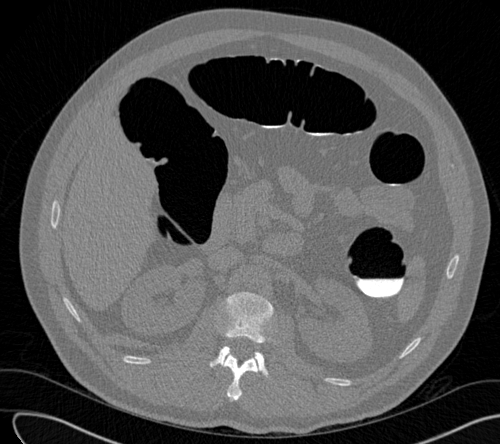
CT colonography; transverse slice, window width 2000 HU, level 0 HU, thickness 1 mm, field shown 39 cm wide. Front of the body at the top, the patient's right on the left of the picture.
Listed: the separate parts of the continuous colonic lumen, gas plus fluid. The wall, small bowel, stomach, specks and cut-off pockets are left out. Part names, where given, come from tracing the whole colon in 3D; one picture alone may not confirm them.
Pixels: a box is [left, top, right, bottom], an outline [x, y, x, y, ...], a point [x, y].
Patient supine: fluid settles along the back wall.
Level: about 10 cm above the iliac crests. 5 separate pieces of colon lumen.
1. Hepatic flexure running into the ascending colon, on the patient's right: outline [144, 78, 173, 87, 213, 129, 210, 136, 217, 136, 224, 143, 226, 176, 214, 201, 210, 231, 203, 242, 196, 242, 161, 204, 155, 168, 166, 164, 168, 158, 146, 157, 140, 149, 142, 143, 131, 141, 121, 124, 120, 103, 132, 85]; 5.0 cm wide; filled with gas.
2. Ascending colon, on the patient's right: outline [159, 217, 166, 218, 175, 229, 189, 242, 180, 243, 175, 241, 167, 229, 165, 230, 165, 234, 163, 234, 158, 226]; 0.9 cm wide; gas-filled, no fluid.
3. Transverse colon, across the midline: [189, 56, 375, 135]; 4.8 cm wide; gas-filled; some tagged residue lies along the wall.
4. Descending colon, on the patient's left: [349, 228, 404, 297]; 3.8 cm wide; about 25% fluid, tagged (1120 HU), up to 18 mm deep, fluid at [355, 275, 403, 297].
5. Transverse colon, on the patient's left: [370, 132, 423, 185]; 3.7 cm wide; gas-filled, no fluid.